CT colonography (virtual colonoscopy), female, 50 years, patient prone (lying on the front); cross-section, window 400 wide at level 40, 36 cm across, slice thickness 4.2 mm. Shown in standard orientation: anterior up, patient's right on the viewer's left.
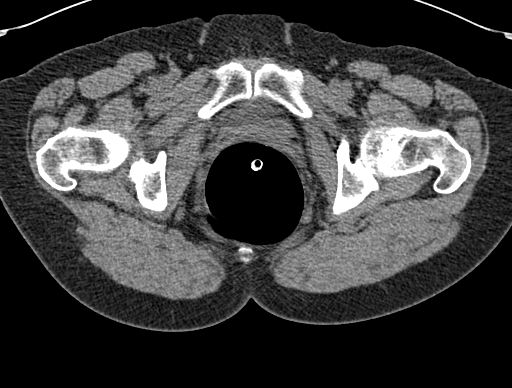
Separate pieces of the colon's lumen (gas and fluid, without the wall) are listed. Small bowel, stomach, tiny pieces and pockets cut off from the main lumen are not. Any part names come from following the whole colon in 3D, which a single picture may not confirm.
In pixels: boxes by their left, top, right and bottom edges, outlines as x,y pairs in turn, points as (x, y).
The slice lies about 17 cm below the iliac crests. One piece of colon lumen.
1. Rectum, across the midline: (l=206, t=145, r=302, b=242); 6.2 cm wide; no fluid.